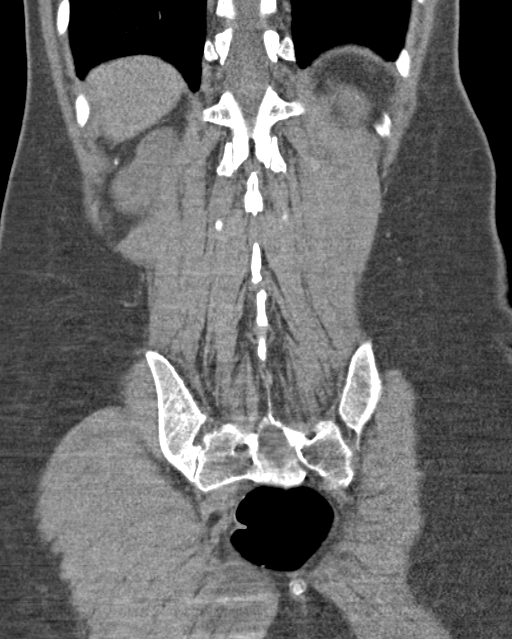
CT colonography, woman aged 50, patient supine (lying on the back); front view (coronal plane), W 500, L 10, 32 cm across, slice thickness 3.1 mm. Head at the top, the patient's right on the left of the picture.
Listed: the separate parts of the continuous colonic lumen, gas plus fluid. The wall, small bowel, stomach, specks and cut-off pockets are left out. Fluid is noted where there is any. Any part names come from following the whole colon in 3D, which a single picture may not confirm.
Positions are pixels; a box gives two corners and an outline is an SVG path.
The open lumen of the colon shows in one place.
1. Rectum near the sigmoid colon, near the midline: x1=234 y1=491 x2=330 y2=568; 4.4 cm wide.